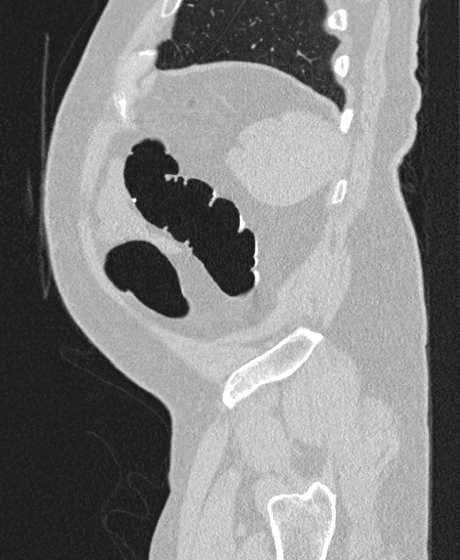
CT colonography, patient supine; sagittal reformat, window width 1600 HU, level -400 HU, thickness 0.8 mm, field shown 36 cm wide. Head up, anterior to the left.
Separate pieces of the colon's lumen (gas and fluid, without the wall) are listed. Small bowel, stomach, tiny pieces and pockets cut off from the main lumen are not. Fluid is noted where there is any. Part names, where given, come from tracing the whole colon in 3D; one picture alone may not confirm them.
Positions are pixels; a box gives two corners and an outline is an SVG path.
The plane lies 13 cm left of the midline. The open lumen of the colon shows in 2 places.
1. Sigmoid colon near the descending colon: outline M134 241L151 244L170 263L187 305L186 313L179 316L163 314L146 305L129 289H120L111 280L105 269L108 253Z; 3.9 cm wide.
2. Descending colon: outline M147 139L160 143L164 154L177 165L176 173L163 174L166 181L173 178L176 182L181 177L185 186L189 179L204 182L212 189L207 206L212 207L217 199L231 202L238 213L236 231L248 229L257 239V263L249 270L257 271L258 278L248 290L236 295L223 291L193 253L188 239L177 240L166 224L159 227L138 209L137 199L126 186L124 170L128 157L134 154L132 148Z; 3.9 cm wide; a little fluid, tagged bright, near 580 HU, up to 5 mm deep, fluid at x1=253 y1=271 x2=258 y2=281.